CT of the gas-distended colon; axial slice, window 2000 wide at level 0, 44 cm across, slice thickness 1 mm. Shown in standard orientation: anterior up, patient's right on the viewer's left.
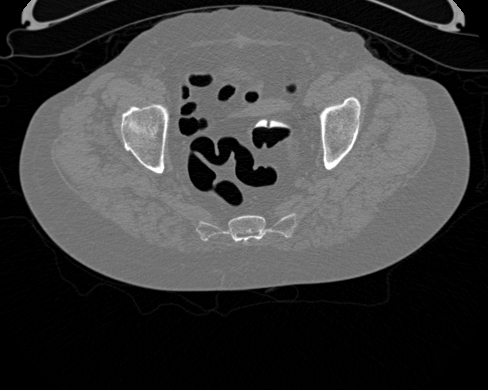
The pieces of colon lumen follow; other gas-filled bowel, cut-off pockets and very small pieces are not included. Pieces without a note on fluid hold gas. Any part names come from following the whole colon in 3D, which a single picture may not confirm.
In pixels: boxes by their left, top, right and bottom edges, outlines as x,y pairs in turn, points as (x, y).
The fluid lies against the front wall of the bowel, so the patient is prone.
The slice lies about 10 cm below the top of the iliac crests. Colon lumen: 4 pieces.
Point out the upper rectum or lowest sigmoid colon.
Outline (191,154,193,154,214,173,215,177,211,182,211,188,207,190,202,190,194,185,191,180,188,169,189,158), 2.0 cm wide; sigmoid colon near the rectum, near the midline, outline (200,137,208,138,212,142,216,156,220,154,218,142,221,139,235,139,251,155,252,169,255,171,259,167,265,169,269,167,275,173,275,180,270,184,257,186,243,182,236,174,235,152,231,150,227,159,221,164,213,163,199,151,191,149,192,142), 1.6 cm wide; rectum near the sigmoid colon, near the midline, (l=215, t=181, r=241, b=204), 1.5 cm wide.
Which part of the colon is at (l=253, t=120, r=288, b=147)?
Sigmoid colon, 2.0 cm wide, about 30% fluid, tagged bright, near 890 HU, up to 8 mm deep, fluid at (l=256, t=120, r=286, b=128).
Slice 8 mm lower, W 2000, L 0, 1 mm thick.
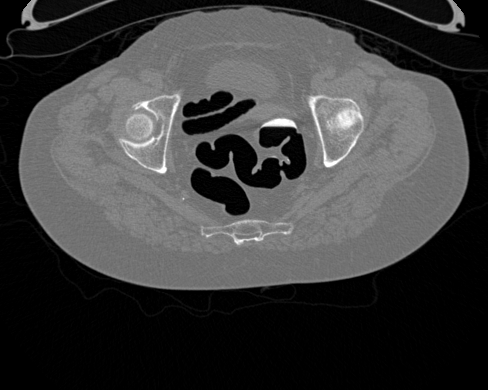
Colon lumen: 2 pieces.
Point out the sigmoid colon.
Across the midline, outline (274,119,294,122,295,132,301,136,305,165,296,177,288,178,280,169,280,180,274,186,254,186,239,178,231,150,227,163,219,168,204,164,196,155,199,144,206,142,213,151,217,139,236,135,246,141,255,153,256,162,250,170,252,175,262,169,268,158,277,159,280,167,283,162,289,165,291,160,282,148,290,140,290,135,277,145,263,146,260,143,263,124), 2.1 cm wide, fluid fills about 5%, tagged bright, near 960 HU, up to 10 mm deep, fluid at (l=263, t=119, r=295, b=129).
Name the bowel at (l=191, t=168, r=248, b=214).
Rectum near the sigmoid colon, 2.3 cm wide.
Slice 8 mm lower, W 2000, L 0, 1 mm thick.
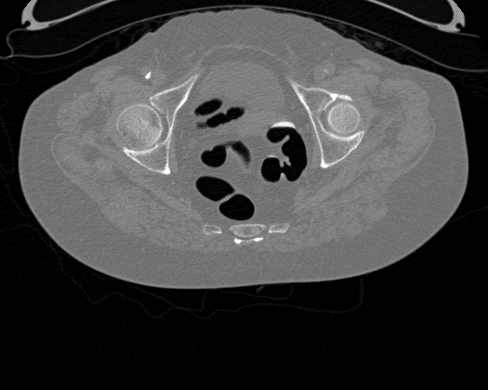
The open lumen of the colon shows in 5 places.
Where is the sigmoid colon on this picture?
On the patient's right, (l=202, t=146, r=225, b=166), 1.5 cm wide; near the midline, (l=233, t=142, r=247, b=157), 0.7 cm wide; on the patient's left, outline (278,122,293,124,293,129,299,135,304,146,306,162,299,175,293,180,288,179,282,171,278,179,272,181,265,178,262,173,263,162,268,158,277,159,281,168,285,165,284,162,288,166,291,165,290,158,282,150,282,146,289,140,290,135,286,134,277,141,272,141,268,137,268,132,272,125), 1.7 cm wide, about 10% fluid, contrast-tagged, about 800 HU, up to 6 mm deep, fluid at (l=272, t=122, r=293, b=128).
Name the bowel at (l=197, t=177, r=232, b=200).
Upper rectum or lowest sigmoid colon, 1.9 cm wide.
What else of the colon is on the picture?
Rectum, near the midline, (l=220, t=195, r=253, b=219), 2.1 cm wide.